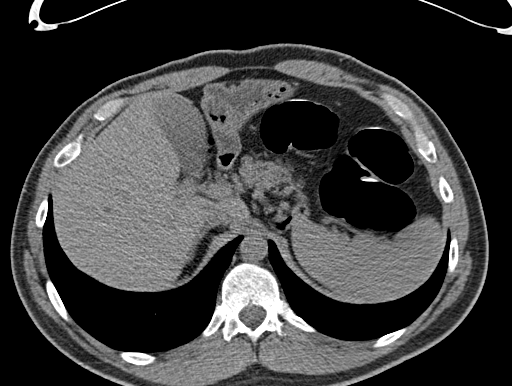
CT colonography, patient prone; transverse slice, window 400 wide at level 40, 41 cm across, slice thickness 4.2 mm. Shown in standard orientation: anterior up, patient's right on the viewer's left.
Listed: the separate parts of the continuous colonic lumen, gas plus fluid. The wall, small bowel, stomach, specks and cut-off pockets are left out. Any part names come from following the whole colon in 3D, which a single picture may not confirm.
Boxes give (left top right bottom), outlines (x y x y ...) and points (x y), in pixels.
Height: about 15 cm above the iliac crests. 3 separate pieces of colon lumen.
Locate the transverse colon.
On the patient's left, (262 102 337 151), 3.5 cm wide, no fluid.
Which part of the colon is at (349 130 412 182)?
Left colic (splenic) flexure, 3.2 cm wide, gas only.
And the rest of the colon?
Descending colon running into the left colic (splenic) flexure, on the patient's left, outline (346 159 366 173 357 177 359 181 380 183 403 193 414 208 414 215 396 228 359 225 345 216 329 212 322 201 322 182 338 162), 3.5 cm wide, gas-filled; some tagged residue lies along the wall.
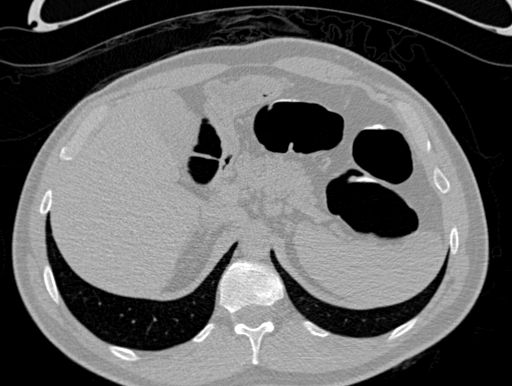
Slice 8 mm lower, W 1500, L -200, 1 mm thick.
The open lumen of the colon shows in 5 places.
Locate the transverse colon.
On the patient's right, (189 157 218 183), 1.8 cm wide, gas-filled, no fluid; on the patient's right, outline (203 119 206 120 206 123 213 128 215 134 218 137 220 148 219 157 216 157 209 153 194 150 194 148 199 144 199 133 201 125 203 123), 1.7 cm wide, gas only; on the patient's left, (254 102 342 153), 3.7 cm wide, gas-filled; some tagged residue lies along the wall.
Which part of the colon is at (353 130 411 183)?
Left colic (splenic) flexure, 3.8 cm wide, gas, with bright residue at its wall.
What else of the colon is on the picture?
Descending colon running into the left colic (splenic) flexure, on the patient's left, outline (349 170 362 174 349 175 347 183 374 183 395 193 415 213 416 228 399 236 380 236 372 231 358 231 338 213 331 212 327 186), 4.0 cm wide, gas, with bright residue at its wall.
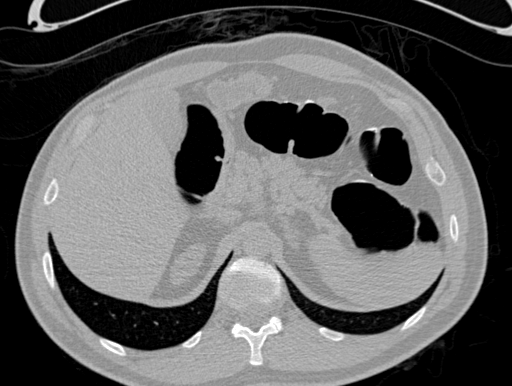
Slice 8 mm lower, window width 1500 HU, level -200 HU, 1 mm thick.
The open lumen of the colon shows in 5 places.
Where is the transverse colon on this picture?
On the patient's right, (175 105 223 195), 3.4 cm wide, gas-filled, no fluid; on the patient's left, (245 101 347 157), 3.5 cm wide, gas, with bright residue at its wall.
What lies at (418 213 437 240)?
Descending colon, 1.4 cm wide, gas only.
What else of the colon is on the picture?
Descending colon near the left colic (splenic) flexure, on the patient's left, (332 183 414 250), 4.4 cm wide, filled with gas.
Left colic (splenic) flexure, on the patient's left, (361 128 411 184), 3.0 cm wide, no fluid.